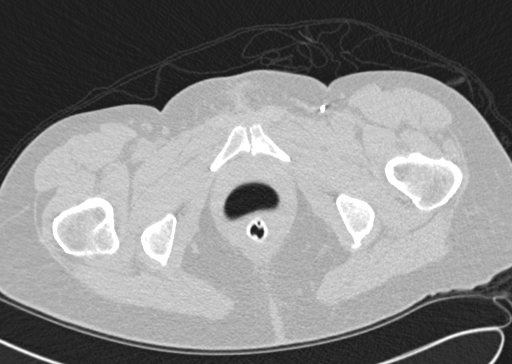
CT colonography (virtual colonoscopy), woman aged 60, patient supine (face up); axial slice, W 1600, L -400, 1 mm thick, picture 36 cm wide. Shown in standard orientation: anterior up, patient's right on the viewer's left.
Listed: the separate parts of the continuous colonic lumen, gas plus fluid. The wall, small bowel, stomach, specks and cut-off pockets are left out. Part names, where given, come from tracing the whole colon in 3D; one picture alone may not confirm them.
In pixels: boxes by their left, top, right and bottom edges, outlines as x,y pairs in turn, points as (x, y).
The slice lies about 17 cm below the iliac crests. One piece of colon lumen.
1. Rectum, near the midline: (l=225, t=184, r=277, b=216); 1.8 cm wide; gas-filled, no fluid.